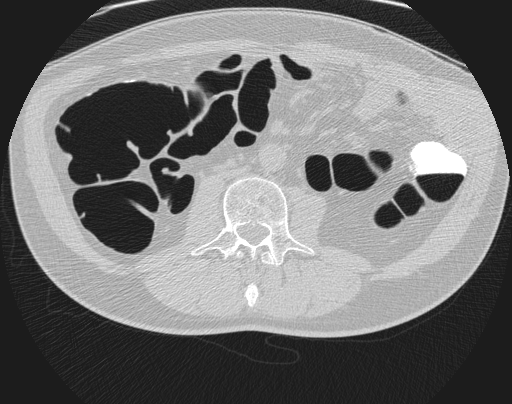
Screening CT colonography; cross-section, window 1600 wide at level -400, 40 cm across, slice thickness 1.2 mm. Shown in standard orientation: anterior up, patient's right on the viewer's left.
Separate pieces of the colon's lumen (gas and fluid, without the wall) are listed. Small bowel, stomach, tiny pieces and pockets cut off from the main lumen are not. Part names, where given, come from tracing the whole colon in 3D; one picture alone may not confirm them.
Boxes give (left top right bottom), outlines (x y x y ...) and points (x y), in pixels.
The fluid lies against the anterior wall of the bowel, so the patient is prone.
Height: about 5 cm above the iliac crests. Colon lumen: 5 pieces.
1. Transverse colon near the hepatic flexure, on the patient's right: outline (136 82 162 85 172 92 175 87 187 108 189 94 199 101 199 110 179 130 173 132 169 128 165 132 168 141 150 158 142 157 139 147 127 139 125 145 136 156 138 165 125 176 102 179 97 172 97 180 77 183 68 169 73 155 57 139 57 126 71 131 60 118 69 107 102 88); 4.7 cm wide; no fluid.
2. Ascending colon, on the patient's right: (73 181 158 252); 3.6 cm wide; gas-filled, no fluid.
3. Descending colon, on the patient's left: (375 203 402 227); 1.7 cm wide; gas-filled, no fluid.
4. Descending colon, on the patient's left: outline (406 184 412 187 423 201 417 210 412 214 406 214 397 203 394 197 400 188); 1.7 cm wide; filled with gas.
5. Descending colon, on the patient's left: (415 142 465 201); 3.6 cm wide; 60% of it is fluid, contrast-tagged, about 820 HU, up to 27 mm deep, fluid at (415 142 465 176).